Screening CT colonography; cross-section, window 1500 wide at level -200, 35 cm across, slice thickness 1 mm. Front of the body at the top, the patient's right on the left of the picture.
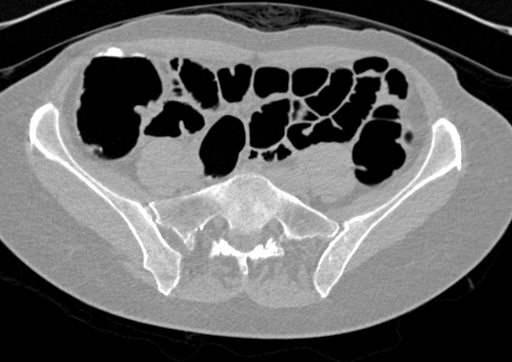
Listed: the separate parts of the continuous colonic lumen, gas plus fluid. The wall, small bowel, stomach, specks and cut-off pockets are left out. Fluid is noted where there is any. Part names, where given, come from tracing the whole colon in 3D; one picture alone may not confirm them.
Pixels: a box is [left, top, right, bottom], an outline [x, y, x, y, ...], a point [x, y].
Position: prone, as the fluid layers on the anterior side.
Height: about 4 cm below the iliac crests. The open lumen of the colon shows in 4 places.
1. Cecum near the ascending colon, on the patient's right: [77, 48, 161, 158]; 4.1 cm wide; fluid fills about 5%, contrast-tagged, about 600 HU, up to 8 mm deep, fluid at [97, 48, 142, 58].
2. Sigmoid colon, near the midline: [200, 116, 244, 176]; 2.6 cm wide.
3. Sigmoid-descending junction, on the patient's left: [353, 120, 404, 183]; 2.7 cm wide.
4. Sigmoid-descending junction, on the patient's left: [373, 106, 397, 118]; 0.9 cm wide.